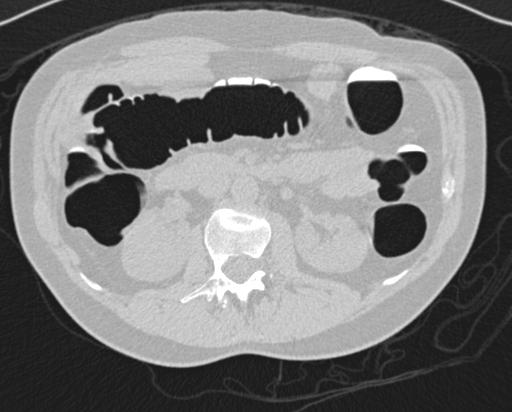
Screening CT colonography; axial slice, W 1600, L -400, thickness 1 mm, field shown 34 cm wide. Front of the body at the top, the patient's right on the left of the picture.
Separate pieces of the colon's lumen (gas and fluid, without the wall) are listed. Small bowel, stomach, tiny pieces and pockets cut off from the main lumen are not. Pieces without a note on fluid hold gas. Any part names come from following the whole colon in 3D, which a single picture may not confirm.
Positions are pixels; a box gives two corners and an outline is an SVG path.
The fluid lies against the anterior wall of the bowel, so the patient is prone (lying on the front).
Level: about 8 cm above the iliac crests. The open lumen of the colon shows in 6 places.
Right colic (hepatic) flexure, on the patient's right, at outline M72 153L86 154L94 162L93 166L98 171L78 178L71 184L66 185L65 177L69 166L68 156Z: 1.6 cm wide. Right colic (hepatic) flexure running into the ascending colon, on the patient's right, at x1=65 y1=174 x2=142 y2=245: 3.5 cm wide. Transverse colon running into the right colic (hepatic) flexure, across the midline, at outline M233 78L263 79L285 95L292 93L307 114L306 123L303 125L298 115V130L293 134L285 120L279 136L276 131L270 137L234 132L221 140H214L207 127L206 141L191 142L187 137L186 145L176 150L169 147L170 155L164 161L147 168L127 166L108 137L102 150L120 168L109 166L100 148L88 143L89 138L105 132L102 125L94 124V118L111 105L119 107L124 100L134 105L136 97L142 101L145 95L153 94L176 103L201 100L217 82Z: 3.9 cm wide, a little fluid, contrast-tagged, about 700 HU, up to 7 mm deep, fluid at x1=215 y1=78 x2=270 y2=87. Transverse colon, on the patient's left, at x1=348 y1=67 x2=401 y2=133: 3.4 cm wide, about 20% fluid, tagged (930 HU), up to 11 mm deep, fluid at x1=348 y1=67 x2=396 y2=83. Transverse colon near the splenic flexure, on the patient's left, at outline M404 147H419L425 156V164L418 173L408 170V177L397 184L402 190L397 199L385 200L379 194L381 183L375 177H371L369 166L374 161H379L382 164L392 160L403 162L404 159L401 156L400 149Z: 1.6 cm wide, 5% of it is fluid, contrast-tagged, about 910 HU, up to 5 mm deep, fluid at x1=400 y1=147 x2=421 y2=153. Descending colon, on the patient's left, at x1=374 y1=204 x2=425 y2=256: 3.1 cm wide.